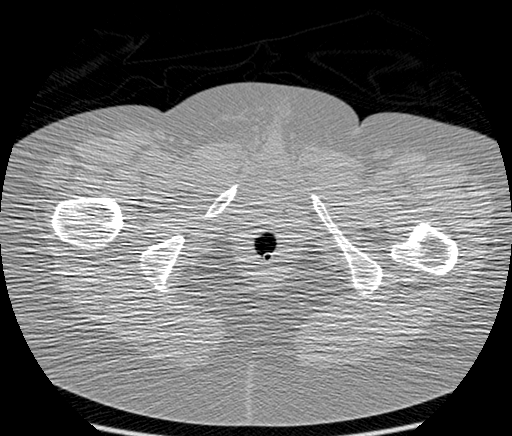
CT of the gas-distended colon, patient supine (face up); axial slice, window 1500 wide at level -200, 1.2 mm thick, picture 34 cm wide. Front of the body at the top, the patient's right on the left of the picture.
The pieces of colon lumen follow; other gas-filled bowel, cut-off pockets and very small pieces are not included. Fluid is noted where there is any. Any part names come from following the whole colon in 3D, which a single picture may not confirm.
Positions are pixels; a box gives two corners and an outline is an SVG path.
Height: about 18 cm below the top of the iliac crests. The open lumen of the colon shows in one place.
1. Rectum, near the midline: x1=255 y1=237 x2=276 y2=254; 0.7 cm wide; gas, with bright residue at its wall.